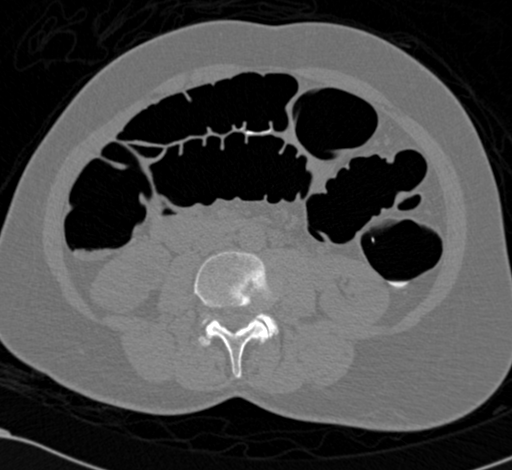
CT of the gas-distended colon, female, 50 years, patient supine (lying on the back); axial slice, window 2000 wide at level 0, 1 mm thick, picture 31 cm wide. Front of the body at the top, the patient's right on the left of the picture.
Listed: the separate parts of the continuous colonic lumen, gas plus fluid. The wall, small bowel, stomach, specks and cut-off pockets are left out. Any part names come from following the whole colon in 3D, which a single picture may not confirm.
Positions are pixels; a box gives two corners and an outline is an SVG path.
The slice lies about 3 cm above the top of the iliac crests. Colon lumen: 8 pieces.
1. Colon, on the patient's right: x1=65 y1=143 x2=150 y2=249; 4.0 cm wide; no fluid.
2. Colon, across the midline: outline M243 73L262 77L286 74L296 81V91L283 108L287 124L282 130H276L270 119L268 128L261 130L248 129L247 121L243 120L239 127L232 123L226 132L219 133L207 125L202 134H188L166 143L117 137L149 106L180 93L191 102L188 90L214 86Z; 2.9 cm wide; no fluid.
3. Colon, on the patient's right: x1=131 y1=145 x2=161 y2=156; 0.6 cm wide; gas-filled, no fluid.
4. Colon, across the midline: x1=150 y1=133 x2=310 y2=206; 3.4 cm wide; gas-filled; some tagged residue lies along the wall.
5. Colon, on the patient's left: x1=293 y1=88 x2=376 y2=158; 3.7 cm wide; no fluid.
6. Colon, on the patient's left: outline M406 150L418 153L425 162L424 175L417 184L409 190H398L390 206L381 207L344 242L333 241L319 229L315 231L322 240L310 232L307 201L312 195L326 194L327 182L335 179L341 169L349 170L352 159L377 155L392 164L396 155Z; 3.2 cm wide; gas-filled, no fluid.
7. Colon, on the patient's left: outline M404 220H410L435 234L440 240L441 251L431 267L397 287L372 266L361 241L367 233L382 231Z; 3.4 cm wide; 5% of it is fluid, contrast-tagged, about 540 HU, up to 6 mm deep, fluid at x1=388 y1=279 x2=407 y2=287.
8. Colon, on the patient's left: x1=398 y1=195 x2=419 y2=209; 0.6 cm wide; no fluid.
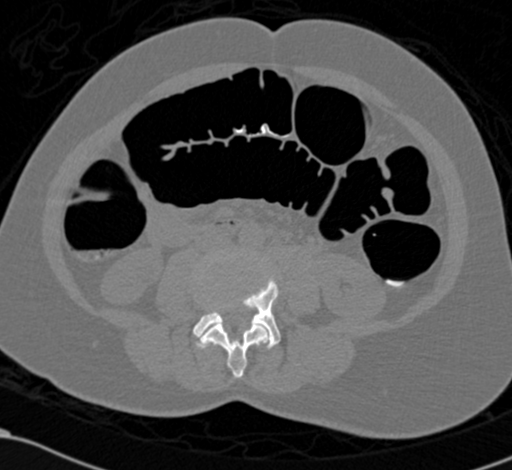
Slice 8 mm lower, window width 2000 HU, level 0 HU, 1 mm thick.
Colon lumen: 5 pieces.
1. Colon, on the patient's right: x1=65 y1=160 x2=145 y2=249; 3.0 cm wide; filled with gas.
2. Colon, across the midline: outline M252 68L262 90L266 70L288 83V132H275L267 122L248 133L244 123L233 126L226 137L208 128L206 139L160 144L169 150L160 159L169 161L179 148L190 153L193 145L220 142L226 148L236 136L248 143L259 137L278 140L280 151L295 142L296 152L307 153L306 162L319 164L318 177L325 168L334 176L316 212H306L307 200L294 208L291 200L286 206L263 197L193 206L157 199L132 167L125 128L154 103L232 81Z; 3.5 cm wide; gas-filled; some tagged residue lies along the wall.
3. Colon, on the patient's left: x1=295 y1=86 x2=364 y2=164; 4.0 cm wide; gas only.
4. Colon, on the patient's left: outline M405 147L416 149L424 158L429 195L426 209L419 214L396 210L395 192L383 186L380 195L388 212L380 214L371 204L368 207L374 216L361 213L365 222L354 231L340 227V238L325 237L320 221L340 180L347 177L348 166L354 161L374 158L387 181L391 170L386 159Z; 2.3 cm wide; filled with gas.
5. Colon, on the patient's left: x1=363 y1=220 x2=439 y2=286; 3.6 cm wide; 5% of it is fluid, tagged bright, near 540 HU, up to 6 mm deep, fluid at x1=384 y1=278 x2=405 y2=286.
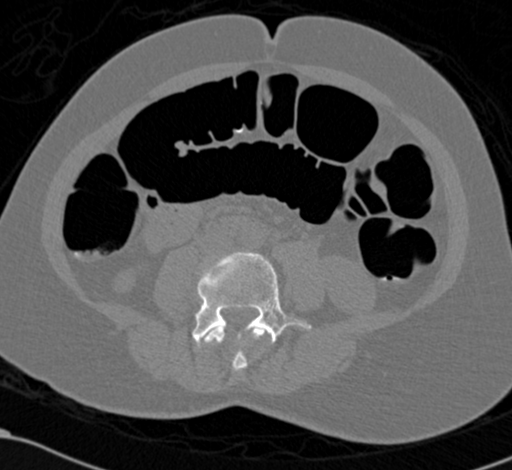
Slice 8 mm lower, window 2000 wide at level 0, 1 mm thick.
8 separate pieces of colon lumen.
1. Colon, on the patient's right: x1=63 y1=154 x2=137 y2=258; 4.0 cm wide; under 5% fluid, up to 6 mm deep, fluid at x1=72 y1=250 x2=82 y2=258.
2. Colon, across the midline: outline M248 71L257 75L254 126L248 128L243 122L222 140L209 129L211 141L202 144L178 139L173 143L177 156L182 158L189 150H230L240 143L260 141L276 144L280 150L287 144L294 150L301 148L305 158L309 155L316 160V169L323 162L342 167L345 172L341 199L324 222L307 221L298 206L292 208L262 192L222 191L198 200L166 201L155 188L143 186L128 171L118 151L119 142L141 111L171 95L230 77L236 89L237 77Z; 3.3 cm wide; gas-filled, no fluid.
3. Colon, on the patient's left: x1=263 y1=74 x2=297 y2=136; 1.7 cm wide; gas-filled, no fluid.
4. Colon, on the patient's left: x1=297 y1=85 x2=377 y2=161; 4.2 cm wide; gas only.
5. Colon, on the patient's left: x1=349 y1=198 x2=365 y2=215; 0.5 cm wide; gas-filled, no fluid.
6. Colon, on the patient's left: outline M368 171V177L365 179L366 183L370 190L379 197L385 206L384 210L374 213L370 212L362 198L356 191V185L361 180L356 176L357 173L358 172L363 175Z; 1.0 cm wide; gas only.
7. Colon, on the patient's left: x1=359 y1=218 x2=435 y2=281; 2.5 cm wide; almost all gas.
8. Colon, on the patient's left: x1=376 y1=145 x2=432 y2=217; 2.8 cm wide; no fluid.